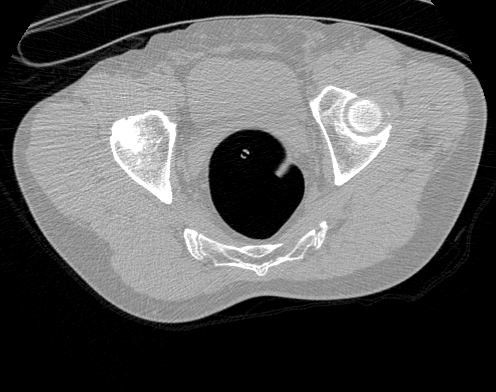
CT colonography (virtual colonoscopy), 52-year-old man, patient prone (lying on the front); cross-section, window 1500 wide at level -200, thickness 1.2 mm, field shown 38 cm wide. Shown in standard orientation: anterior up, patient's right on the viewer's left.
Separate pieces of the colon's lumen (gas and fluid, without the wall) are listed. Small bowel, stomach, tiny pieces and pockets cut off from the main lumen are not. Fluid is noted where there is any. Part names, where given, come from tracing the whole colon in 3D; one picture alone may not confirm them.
Boxes give (left top right bottom), outlines (x y x y ...) and points (x y), in pixels.
Height: about 11 cm below the top of the iliac crests. Colon lumen: one piece.
1. Rectum near the sigmoid colon, near the midline: (209 130 303 238); 5.2 cm wide.